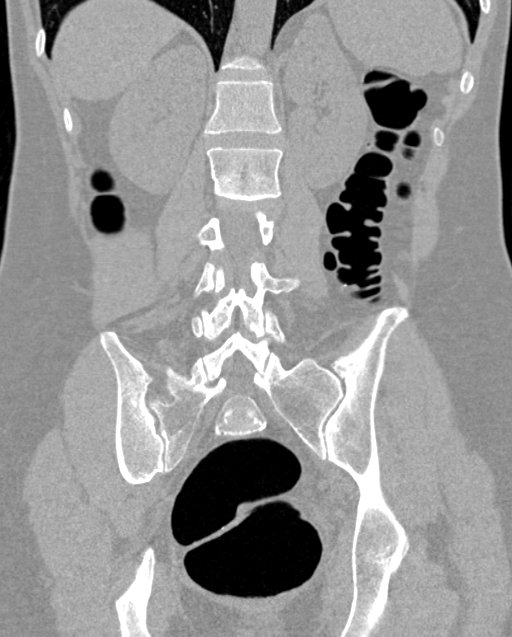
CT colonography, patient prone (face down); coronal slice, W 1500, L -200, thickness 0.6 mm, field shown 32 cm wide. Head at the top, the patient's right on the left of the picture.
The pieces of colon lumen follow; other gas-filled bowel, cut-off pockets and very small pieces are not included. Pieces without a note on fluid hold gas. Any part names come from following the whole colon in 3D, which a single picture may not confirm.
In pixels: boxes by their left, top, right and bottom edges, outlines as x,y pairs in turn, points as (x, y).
The open lumen of the colon shows in 10 places.
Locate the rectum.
Across the midline, (l=184, t=502, r=321, b=597), 5.2 cm wide.
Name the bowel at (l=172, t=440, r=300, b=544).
Upper rectum or lowest sigmoid colon, 3.8 cm wide.
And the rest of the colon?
Ascending colon, on the patient's right, (l=91, t=196, r=123, b=232), 1.9 cm wide.
Ascending colon near the hepatic flexure, on the patient's right, (l=92, t=172, r=111, b=190), 1.0 cm wide.
Descending colon, on the patient's left, (l=324, t=252, r=335, b=269), 0.7 cm wide.
Descending colon, on the patient's left, outline (370,153,385,156,391,168,383,176,369,177,383,181,381,190,385,202,375,207,381,212,378,222,370,218,362,221,368,228,379,230,379,235,367,238,377,244,373,251,380,254,378,263,365,268,376,271,364,279,378,276,379,281,360,286,345,283,339,277,340,268,350,270,352,267,340,261,340,250,333,246,332,240,337,236,349,238,352,233,348,229,330,232,327,212,333,203,346,211,352,208,351,203,340,200,340,196,355,173,358,161), 2.1 cm wide.
Descending colon, on the patient's left, (l=365, t=71, r=391, b=82), 0.6 cm wide.
Descending colon, on the patient's left, (l=365, t=80, r=426, b=127), 2.7 cm wide.
Descending colon, on the patient's left, (l=377, t=131, r=396, b=150), 1.0 cm wide.
Transverse colon near the left colic (splenic) flexure, on the patient's left, (l=405, t=132, r=418, b=145), 0.7 cm wide.